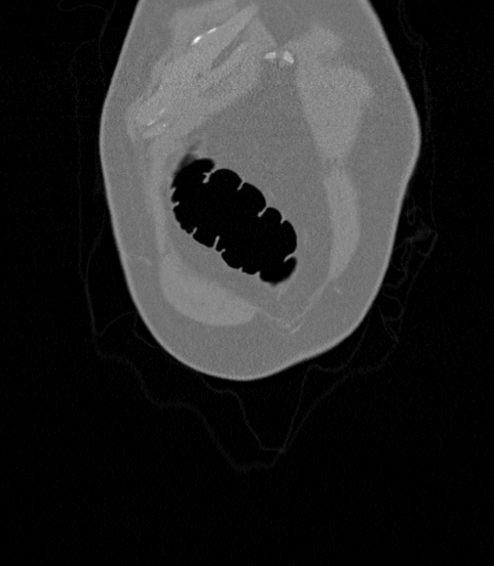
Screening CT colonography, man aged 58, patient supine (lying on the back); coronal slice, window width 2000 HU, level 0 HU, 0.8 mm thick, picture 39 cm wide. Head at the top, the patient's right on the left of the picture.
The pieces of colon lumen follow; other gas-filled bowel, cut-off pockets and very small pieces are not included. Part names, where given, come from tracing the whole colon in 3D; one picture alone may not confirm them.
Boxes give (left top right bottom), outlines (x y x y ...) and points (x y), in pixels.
Colon lumen: one piece.
1. Transverse colon, across the midline: outline (197 160 209 160 212 164 202 173 202 183 207 183 218 170 231 171 240 179 237 190 247 183 261 193 265 205 256 214 259 218 272 208 279 213 280 224 290 224 295 247 282 261 294 259 288 275 275 283 263 279 259 270 250 273 242 266 231 266 222 256 226 249 216 249 219 234 207 246 193 236 196 226 189 232 181 226 174 211 180 202 172 199 176 189 173 182 184 165); 4.2 cm wide; gas-filled, no fluid.